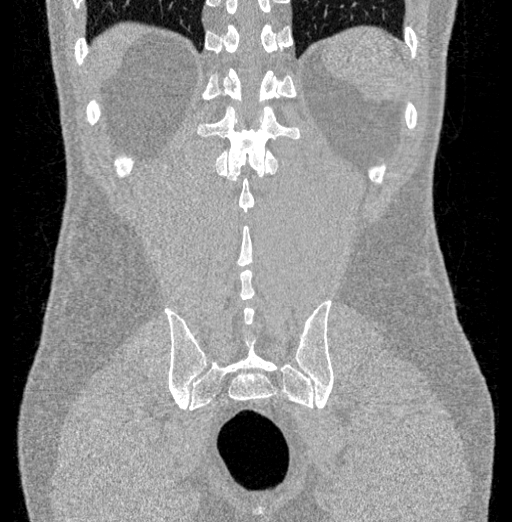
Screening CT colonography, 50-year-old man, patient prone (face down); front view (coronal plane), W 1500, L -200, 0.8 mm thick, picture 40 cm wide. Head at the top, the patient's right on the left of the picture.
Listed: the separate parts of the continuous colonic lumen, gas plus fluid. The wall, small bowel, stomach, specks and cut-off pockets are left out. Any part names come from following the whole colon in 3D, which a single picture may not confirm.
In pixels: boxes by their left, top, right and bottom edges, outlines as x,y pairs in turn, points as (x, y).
Colon lumen: one piece.
1. Rectum, near the midline: (l=218, t=410, r=288, b=489); 4.9 cm wide; gas-filled, no fluid.